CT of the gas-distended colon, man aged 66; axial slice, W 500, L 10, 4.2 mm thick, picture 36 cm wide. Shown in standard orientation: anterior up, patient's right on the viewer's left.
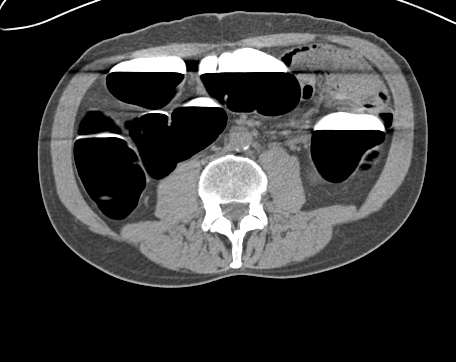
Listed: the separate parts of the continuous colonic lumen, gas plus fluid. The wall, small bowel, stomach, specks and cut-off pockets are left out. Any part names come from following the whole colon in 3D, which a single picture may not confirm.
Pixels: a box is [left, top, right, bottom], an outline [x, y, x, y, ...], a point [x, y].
Patient prone (lying on the front): fluid settles along the anterior wall.
Level: about 3 cm above the top of the iliac crests. Colon lumen: 6 pieces.
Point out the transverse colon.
On the patient's right, [107, 57, 184, 107], 3.7 cm wide, fluid fills about 35%, tagged (800 HU), up to 14 mm deep, fluid at [111, 57, 184, 74]; on the patient's right, outline [198, 98, 210, 99, 224, 112, 225, 123, 221, 131, 204, 147, 176, 161, 166, 174, 152, 176, 142, 158, 139, 143, 132, 135, 132, 123, 136, 120, 142, 137, 145, 133, 142, 117, 158, 111, 166, 116, 165, 125, 170, 128, 172, 114], 3.5 cm wide, fluid fills about 5%, contrast-tagged, about 940 HU, up to 8 mm deep, fluid at [185, 98, 217, 107]; near the midline, [200, 48, 298, 114], 4.5 cm wide, 35% of it is fluid, tagged (900 HU), up to 22 mm deep, fluid at [200, 48, 286, 75].
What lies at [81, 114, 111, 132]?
Ascending colon, 1.2 cm wide, filled with gas.
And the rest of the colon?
Ascending colon near the cecum, on the patient's right, [75, 134, 144, 217], 4.1 cm wide, gas-filled; some tagged residue lies along the wall.
Descending colon, on the patient's left, [312, 112, 383, 180], 4.1 cm wide, fluid fills about 30%, tagged (1040 HU), up to 16 mm deep, fluid at [315, 112, 383, 132].